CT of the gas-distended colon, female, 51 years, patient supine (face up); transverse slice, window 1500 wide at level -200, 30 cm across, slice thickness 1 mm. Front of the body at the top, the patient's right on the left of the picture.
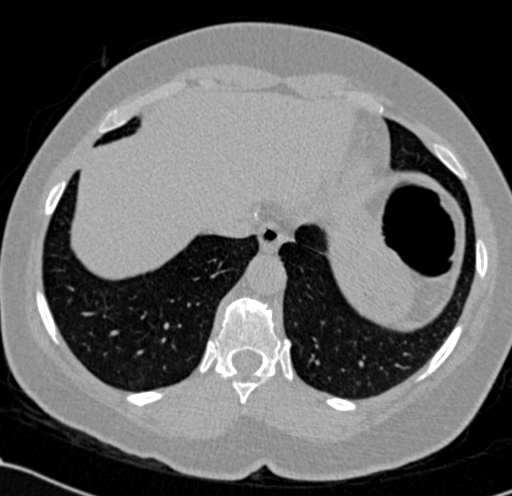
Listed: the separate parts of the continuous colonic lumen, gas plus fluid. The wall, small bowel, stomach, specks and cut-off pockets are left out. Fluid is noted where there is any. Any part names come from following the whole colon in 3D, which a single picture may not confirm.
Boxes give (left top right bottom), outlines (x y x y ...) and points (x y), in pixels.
The slice lies about 18 cm above the top of the iliac crests. The open lumen of the colon shows in one place.
1. Left colic (splenic) flexure, on the patient's left: (383 186 453 275); 3.7 cm wide.
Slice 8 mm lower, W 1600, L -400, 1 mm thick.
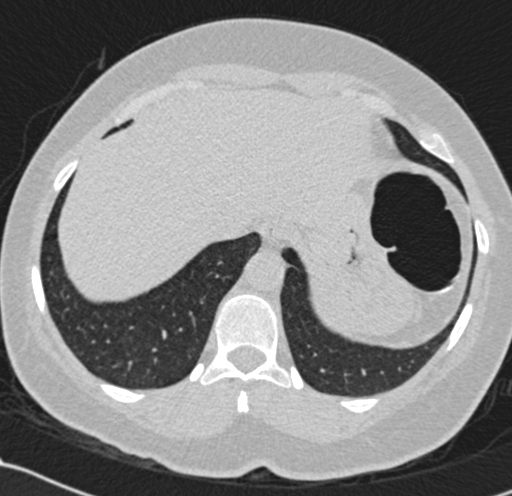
The open lumen of the colon shows in one place.
1. Left colic (splenic) flexure, on the patient's left: (371 173 460 290); 4.1 cm wide.
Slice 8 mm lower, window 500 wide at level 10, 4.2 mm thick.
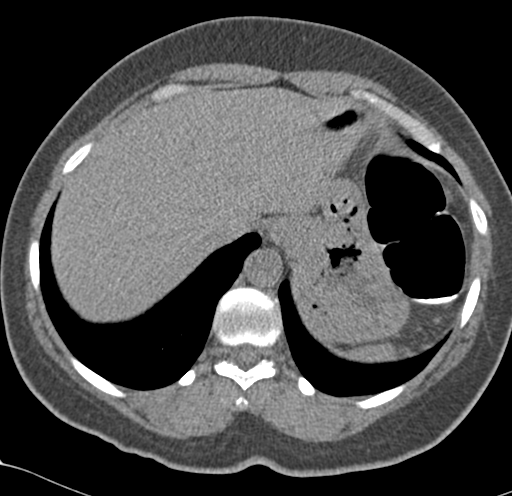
Colon lumen: one piece.
1. Left colic (splenic) flexure, on the patient's left: (367 160 463 302); 3.9 cm wide; under 5% fluid, contrast-tagged, about 500 HU, up to 6 mm deep, fluid at (415 293 456 302).